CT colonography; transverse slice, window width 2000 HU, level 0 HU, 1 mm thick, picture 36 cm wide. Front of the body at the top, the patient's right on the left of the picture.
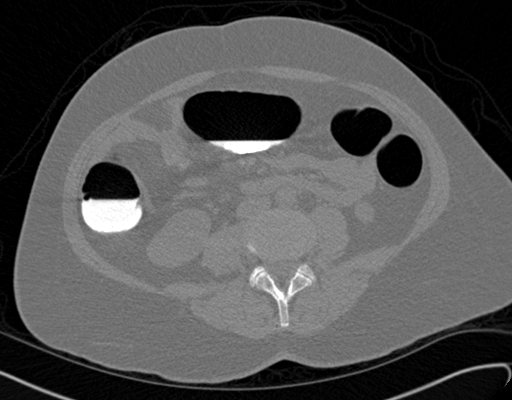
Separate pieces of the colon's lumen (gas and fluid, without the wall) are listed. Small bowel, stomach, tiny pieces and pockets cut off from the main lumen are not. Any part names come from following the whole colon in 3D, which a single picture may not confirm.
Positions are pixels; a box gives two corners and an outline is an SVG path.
Position: supine, as the fluid layers on the posterior side.
Height: about 3 cm above the iliac crests. Colon lumen: 4 pieces.
Loop of colon, on the patient's right, at x1=83 y1=163 x2=138 y2=231: 3.7 cm wide, about 50% fluid, tagged (1040 HU), up to 25 mm deep, fluid at x1=83 y1=197 x2=137 y2=231. Loop of colon, on the patient's right, at x1=184 y1=91 x2=300 y2=153: 4.3 cm wide, fluid fills about 15%, contrast-tagged, about 1440 HU, up to 11 mm deep, fluid at x1=208 y1=139 x2=286 y2=153. Loop of colon, on the patient's left, at x1=331 y1=108 x2=391 y2=155: 2.8 cm wide, filled with gas. Loop of colon, on the patient's left, at x1=377 y1=135 x2=421 y2=186: 3.0 cm wide, gas-filled, no fluid.